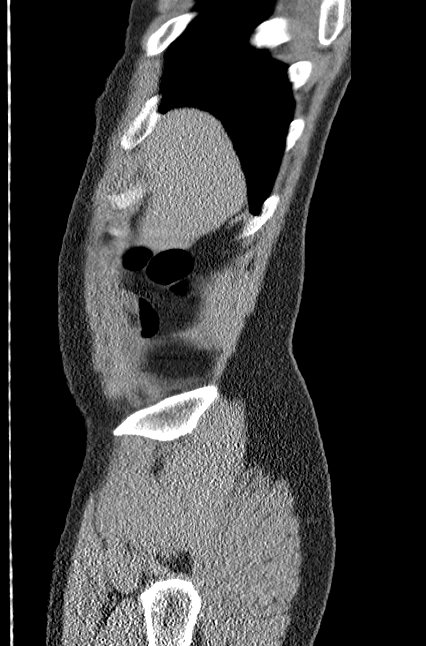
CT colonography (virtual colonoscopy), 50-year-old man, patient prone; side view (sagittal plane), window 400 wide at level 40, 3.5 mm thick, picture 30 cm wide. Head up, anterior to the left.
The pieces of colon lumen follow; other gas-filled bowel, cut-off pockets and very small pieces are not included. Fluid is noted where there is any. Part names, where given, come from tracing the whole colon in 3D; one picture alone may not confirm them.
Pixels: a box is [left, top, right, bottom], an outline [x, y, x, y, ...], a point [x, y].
The plane lies 13 cm right of the midline. 2 separate pieces of colon lumen.
1. Loop of colon: [129, 250, 147, 268]; 1.0 cm wide.
2. Loop of colon: [150, 251, 186, 280]; 1.8 cm wide.